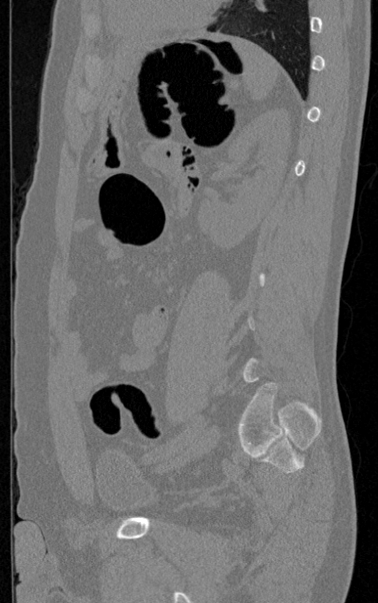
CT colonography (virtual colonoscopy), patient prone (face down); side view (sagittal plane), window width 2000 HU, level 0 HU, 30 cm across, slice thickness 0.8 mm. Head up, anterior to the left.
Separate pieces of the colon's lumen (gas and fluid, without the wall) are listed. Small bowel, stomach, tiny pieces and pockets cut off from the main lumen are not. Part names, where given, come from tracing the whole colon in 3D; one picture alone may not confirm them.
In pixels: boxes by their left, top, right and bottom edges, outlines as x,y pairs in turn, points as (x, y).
The plane lies 5 cm left of the midline. 3 separate pieces of colon lumen.
Sigmoid colon at outline (119,385,128,385,141,391,150,407,149,415,153,418,153,428,158,433,156,436,150,437,140,429,132,412,114,390,109,397,118,410,119,428,116,432,109,433,94,421,90,405,93,395,104,388,115,388): 2.0 cm wide, no fluid. Transverse colon at (l=99, t=174, r=164, b=244): 4.3 cm wide, filled with gas. Descending colon running into the splenic flexure at (l=138, t=43, r=233, b=145): 3.5 cm wide, gas only.